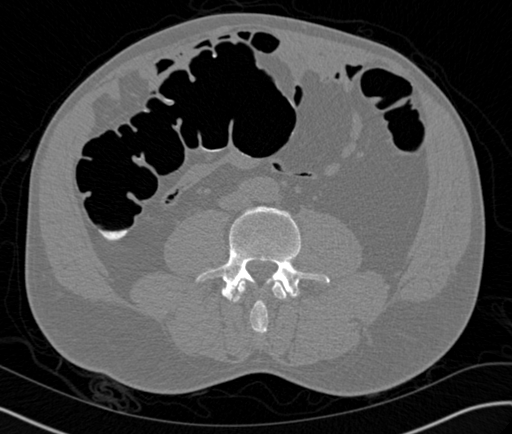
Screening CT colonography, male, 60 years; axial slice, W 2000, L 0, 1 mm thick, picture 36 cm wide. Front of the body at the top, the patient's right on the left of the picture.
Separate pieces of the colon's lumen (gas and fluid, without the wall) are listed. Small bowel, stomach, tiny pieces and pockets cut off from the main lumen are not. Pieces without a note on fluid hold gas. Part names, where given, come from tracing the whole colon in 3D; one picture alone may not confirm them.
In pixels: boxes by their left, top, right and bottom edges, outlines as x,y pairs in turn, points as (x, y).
Patient supine (lying on the back): fluid settles along the posterior wall.
Level: about 1 cm above the top of the iliac crests. Colon lumen: 3 pieces.
Loop of colon, on the patient's right, at outline (224,42,247,46,256,68,293,109,287,140,269,155,252,156,234,144,231,118,226,144,206,152,198,129,197,145,186,144,177,117,170,126,183,147,182,162,159,174,143,151,132,154,131,161,156,178,156,189,141,199,128,190,125,196,140,211,122,236,105,237,104,226,92,220,84,204,92,192,81,191,77,183,79,161,93,159,83,155,84,146,107,131,120,138,123,125,137,132,131,119,151,111,149,100,175,103,160,92,164,81,185,71,193,83,192,60,205,50,216,58,215,47): 4.5 cm wide, a little fluid, tagged bright, near 700 HU, up to 9 mm deep, fluid at (l=200, t=146, r=221, b=152) and (l=100, t=227, r=127, b=239). Loop of colon, on the patient's left, at outline (372,69,381,69,401,77,409,83,411,87,410,93,383,108,379,108,377,105,383,98,380,95,365,95,361,86,363,74): 1.9 cm wide. Loop of colon, on the patient's left, at outline (408,101,409,108,416,110,418,115,417,119,423,127,421,141,415,149,411,150,402,149,396,145,393,134,388,126,389,121,384,116,385,113,404,106): 2.1 cm wide.
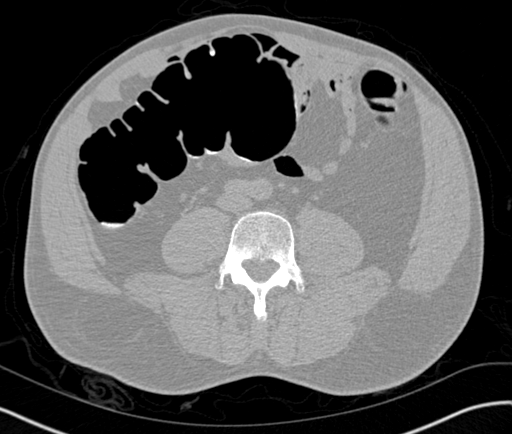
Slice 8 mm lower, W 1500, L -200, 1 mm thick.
2 separate pieces of colon lumen.
Loop of colon, on the patient's right, at outline (236,35,250,37,259,51,255,61,276,62,289,81,294,129,287,143,249,162,234,150,227,130,217,153,206,153,204,146,191,157,179,129,175,138,186,158,183,169,163,179,146,161,137,163,135,168,156,184,154,193,142,203,134,200,134,211,121,226,102,225,79,181,79,166,88,163,80,158,81,146,104,127,115,137,116,119,131,132,123,115,133,106,145,110,138,101,143,92,170,102,152,89,160,73,179,63,190,80,184,61,191,51,206,45,213,57,213,40): 5.5 cm wide, under 5% fluid, tagged bright, near 410 HU, up to 5 mm deep, fluid at (l=205, t=148, r=217, b=154) and (l=101, t=221, r=123, b=227). Loop of colon, on the patient's left, at (l=361, t=71, r=395, b=97): 1.8 cm wide.
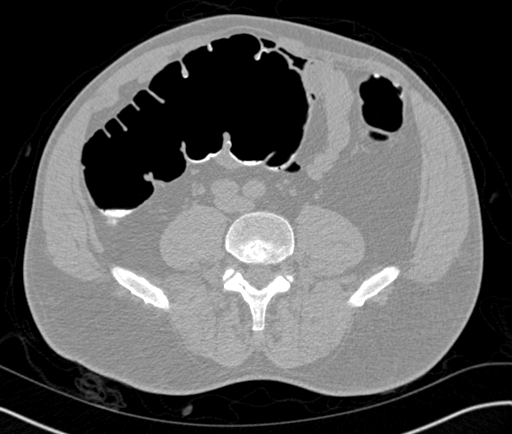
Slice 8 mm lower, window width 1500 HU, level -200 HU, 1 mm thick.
Colon lumen: 2 pieces.
Loop of colon, on the patient's right, at outline (240,34,258,41,255,61,263,52,281,55,304,91,301,137,283,166,269,169,275,150,260,164,238,162,226,130,218,154,201,162,191,161,182,140,178,149,185,166,178,176,165,181,145,172,149,196,122,216,103,213,86,183,85,144,98,130,110,138,105,126,112,119,126,132,117,115,128,105,140,110,134,101,138,92,163,104,149,86,167,65,177,61,186,79,188,53,204,46,211,52,213,41): 6.1 cm wide, under 5% fluid, tagged bright, near 610 HU, up to 6 mm deep, fluid at (l=199, t=153, r=217, b=162), (l=233, t=156, r=262, b=164), (l=269, t=166, r=280, b=170) and (l=100, t=208, r=133, b=216). Loop of colon, on the patient's left, at (l=360, t=76, r=401, b=131): 2.6 cm wide.